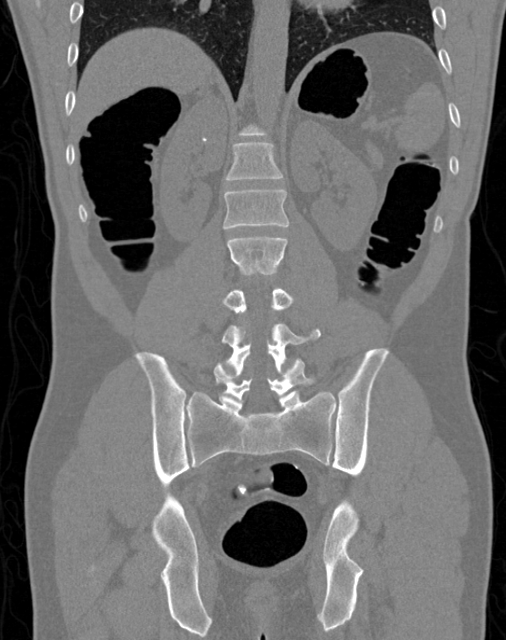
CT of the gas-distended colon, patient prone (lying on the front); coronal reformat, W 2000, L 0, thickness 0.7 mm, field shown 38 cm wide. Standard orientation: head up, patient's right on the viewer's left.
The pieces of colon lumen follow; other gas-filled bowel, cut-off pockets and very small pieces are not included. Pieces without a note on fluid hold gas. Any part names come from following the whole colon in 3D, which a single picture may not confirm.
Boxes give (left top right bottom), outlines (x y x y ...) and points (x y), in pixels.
Colon lumen: 6 pieces.
1. Right colic (hepatic) flexure running into the ascending colon, on the patient's right: outline (149 87 167 89 177 97 180 107 176 120 157 144 142 143 151 150 151 160 143 163 150 169 152 213 148 219 154 231 152 236 106 239 100 222 112 219 95 211 83 176 80 141 92 136 88 126 95 117); 4.6 cm wide.
2. Ascending colon, on the patient's right: (112 244 152 269); 1.7 cm wide.
3. Rectum, near the midline: (223 501 306 566); 4.5 cm wide.
4. Upper rectum or lowest sigmoid colon, near the midline: (271 463 306 496); 2.0 cm wide.
5. Descending colon, on the patient's left: (359 263 376 283); 1.0 cm wide.
6. Descending colon, on the patient's left: outline (414 163 438 170 439 190 432 204 423 209 423 230 414 235 419 239 417 248 406 248 413 252 411 258 391 267 369 257 367 250 373 249 371 237 389 241 371 229 378 220 395 170); 3.5 cm wide.